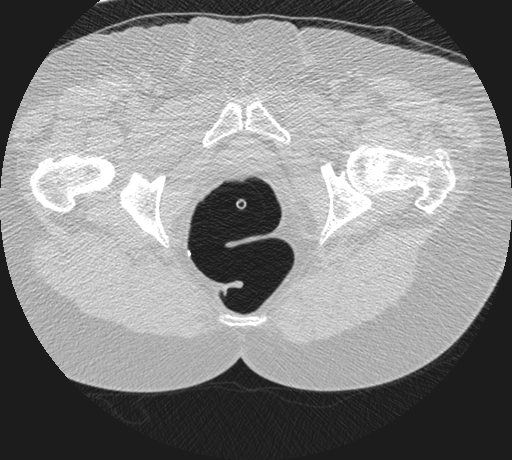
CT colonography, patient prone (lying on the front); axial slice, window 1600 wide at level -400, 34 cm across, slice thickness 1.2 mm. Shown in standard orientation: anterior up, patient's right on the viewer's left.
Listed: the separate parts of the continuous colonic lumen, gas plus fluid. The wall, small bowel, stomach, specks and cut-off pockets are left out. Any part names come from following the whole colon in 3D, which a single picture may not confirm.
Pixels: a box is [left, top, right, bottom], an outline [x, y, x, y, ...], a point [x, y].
The slice lies about 13 cm below the iliac crests. The open lumen of the colon shows in one place.
1. Rectum near the sigmoid colon, near the midline: outline [251, 179, 261, 180, 273, 192, 280, 211, 278, 223, 271, 231, 226, 241, 223, 246, 233, 248, 278, 239, 291, 249, 293, 260, 273, 291, 254, 310, 243, 313, 229, 308, 221, 297, 230, 288, 242, 288, 243, 281, 222, 282, 207, 276, 192, 259, 188, 242, 199, 203, 204, 204, 205, 198, 224, 183, 242, 184]; 3.7 cm wide; no fluid.